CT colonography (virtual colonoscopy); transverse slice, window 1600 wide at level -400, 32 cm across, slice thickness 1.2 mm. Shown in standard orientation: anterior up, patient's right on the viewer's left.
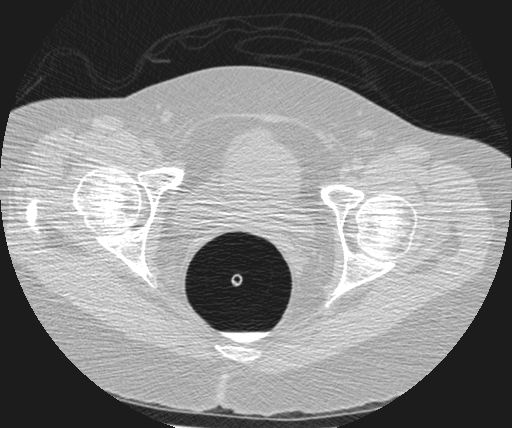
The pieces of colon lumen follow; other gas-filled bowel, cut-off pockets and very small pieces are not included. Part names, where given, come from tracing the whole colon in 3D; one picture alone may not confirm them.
Positions are pixels; a box gives two corners and an outline is an SVG path.
The fluid lies against the posterior wall of the bowel, so the patient is supine (lying on the back).
The slice lies about 13 cm below the top of the iliac crests. Colon lumen: one piece.
1. Rectum, near the midline: x1=186 y1=233 x2=291 y2=341; 6.2 cm wide; fluid fills about 5%, tagged (640 HU), up to 8 mm deep, fluid at x1=219 y1=330 x2=270 y2=341.